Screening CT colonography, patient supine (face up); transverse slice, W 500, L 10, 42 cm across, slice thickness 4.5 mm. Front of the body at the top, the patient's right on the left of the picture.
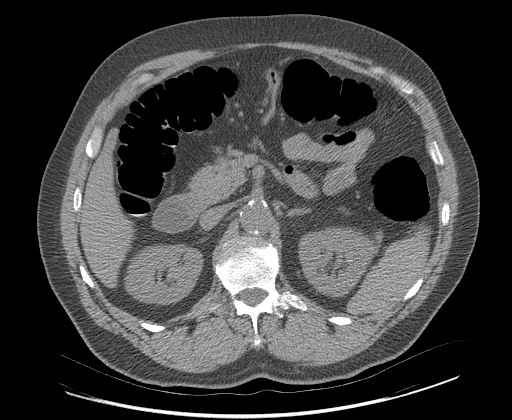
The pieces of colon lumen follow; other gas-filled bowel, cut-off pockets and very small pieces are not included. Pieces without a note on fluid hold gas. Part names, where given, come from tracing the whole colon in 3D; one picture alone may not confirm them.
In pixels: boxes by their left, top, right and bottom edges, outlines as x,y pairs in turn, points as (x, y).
Height: about 10 cm above the top of the iliac crests. 5 separate pieces of colon lumen.
1. Stretch from the transverse colon to the ascending colon, on the patient's right: outline (200,68,216,74,220,109,209,112,202,128,192,117,190,130,179,114,174,116,178,128,163,118,160,129,177,139,159,142,171,149,160,154,172,155,173,163,160,171,157,194,125,189,119,152,130,143,121,139,121,129,136,128,128,115,142,119,132,104,145,110,140,98,151,89,160,103,157,86,166,94,168,81,184,74,196,80); 3.2 cm wide.
2. Ascending colon near the hepatic flexure, on the patient's right: (l=121, t=196, r=148, b=212); 1.1 cm wide.
3. Transverse colon, near the midline: (l=222, t=71, r=233, b=94); 0.8 cm wide.
4. Transverse colon near the splenic flexure, on the patient's left: (l=282, t=61, r=371, b=120); 3.6 cm wide.
5. Descending colon, on the patient's left: (l=375, t=159, r=427, b=219); 3.1 cm wide.